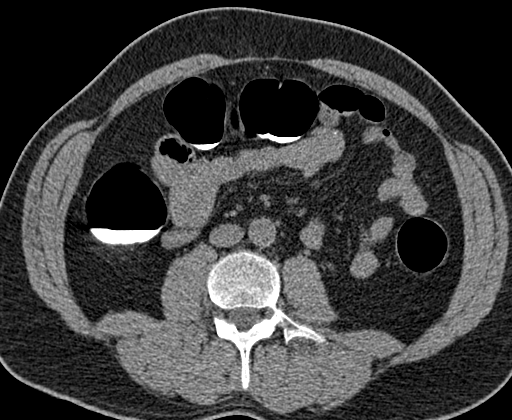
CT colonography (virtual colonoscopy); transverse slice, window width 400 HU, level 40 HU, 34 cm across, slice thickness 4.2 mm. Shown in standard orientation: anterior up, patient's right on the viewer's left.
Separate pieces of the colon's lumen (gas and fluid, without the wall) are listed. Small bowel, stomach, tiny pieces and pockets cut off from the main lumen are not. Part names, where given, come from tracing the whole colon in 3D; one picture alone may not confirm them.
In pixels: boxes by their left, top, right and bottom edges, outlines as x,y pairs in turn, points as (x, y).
Patient supine (lying on the back): fluid settles along the posterior wall.
Height: about 3 cm above the top of the iliac crests. 4 separate pieces of colon lumen.
Ascending colon, on the patient's right, at (l=93, t=173, r=163, b=242): 4.0 cm wide, 20% of it is fluid, tagged (970 HU), up to 11 mm deep, fluid at (l=93, t=226, r=154, b=242). Transverse colon, on the patient's right, at (l=165, t=78, r=223, b=148): 2.7 cm wide, fluid fills about 5%, tagged (890 HU), up to 5 mm deep, fluid at (l=194, t=141, r=217, b=148). Transverse colon, near the midline, at (l=241, t=80, r=313, b=135): 3.0 cm wide, gas-filled; some tagged residue lies along the wall. Descending colon, on the patient's left, at (l=399, t=219, r=444, b=269): 3.0 cm wide, no fluid.
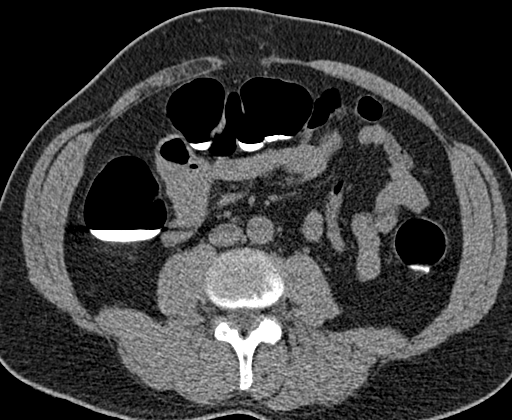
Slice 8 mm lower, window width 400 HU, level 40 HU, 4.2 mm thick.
The open lumen of the colon shows in 4 places.
Ascending colon, on the patient's right, at (l=85, t=158, r=164, b=240): 4.1 cm wide, about 15% fluid, tagged (940 HU), up to 9 mm deep, fluid at (l=91, t=227, r=158, b=240). Transverse colon, on the patient's right, at (l=170, t=79, r=222, b=148): 3.2 cm wide, about 5% fluid, tagged bright, near 1110 HU, up to 6 mm deep, fluid at (l=191, t=140, r=208, b=148). Transverse colon, near the midline, at outline (253,79,277,80,303,89,309,98,308,114,291,134,265,134,255,142,244,142,235,135,231,149,219,152,216,143,224,136,228,125,228,101,235,95,240,115,245,117,247,110,241,91): 3.5 cm wide, gas, with bright residue at its wall. Descending colon, on the patient's left, at (l=397, t=222, r=442, b=259): 2.4 cm wide, filled with gas.
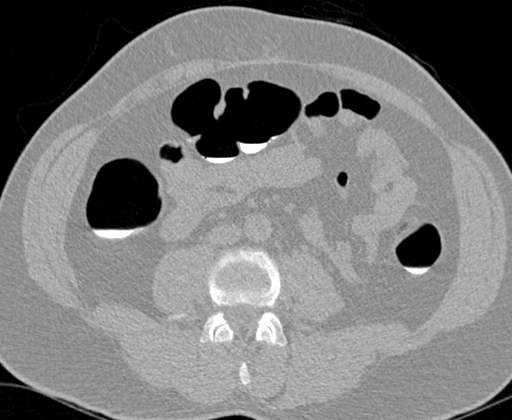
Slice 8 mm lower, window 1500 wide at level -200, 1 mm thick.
Colon lumen: 3 pieces.
Ascending colon, on the patient's right, at (l=87, t=159, r=160, b=238): 4.4 cm wide, fluid fills about 10%, tagged bright, near 820 HU, up to 9 mm deep, fluid at (l=93, t=225, r=144, b=238). Transverse colon, across the midline, at outline (205,79,219,87,219,99,212,109,215,120,225,111,228,90,240,88,246,100,248,85,258,81,290,90,299,101,298,113,284,131,265,141,236,140,235,158,223,162,207,160,196,145,202,134,191,135,172,117,176,98): 3.3 cm wide, a little fluid, tagged (1020 HU), up to 5 mm deep, fluid at (l=204, t=156, r=236, b=162). Descending colon, on the patient's left, at (l=396, t=224, r=440, b=265): 2.2 cm wide, gas, with bright residue at its wall.